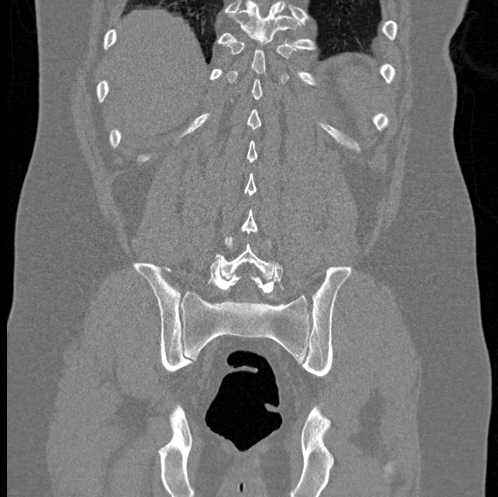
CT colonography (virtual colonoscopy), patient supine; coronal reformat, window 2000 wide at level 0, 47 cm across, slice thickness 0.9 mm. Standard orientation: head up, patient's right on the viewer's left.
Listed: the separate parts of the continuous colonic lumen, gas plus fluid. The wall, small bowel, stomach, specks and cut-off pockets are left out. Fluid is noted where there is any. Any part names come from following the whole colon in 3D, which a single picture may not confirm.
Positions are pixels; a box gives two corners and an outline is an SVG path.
Colon lumen: one piece.
1. Colonic loop, across the midline: outline M237 351L266 360L274 377L278 404L265 402L263 405L281 418L278 428L243 450L211 429L205 419L224 377L237 371L256 373L259 370L248 364L235 367L229 364V355Z; 5.0 cm wide.